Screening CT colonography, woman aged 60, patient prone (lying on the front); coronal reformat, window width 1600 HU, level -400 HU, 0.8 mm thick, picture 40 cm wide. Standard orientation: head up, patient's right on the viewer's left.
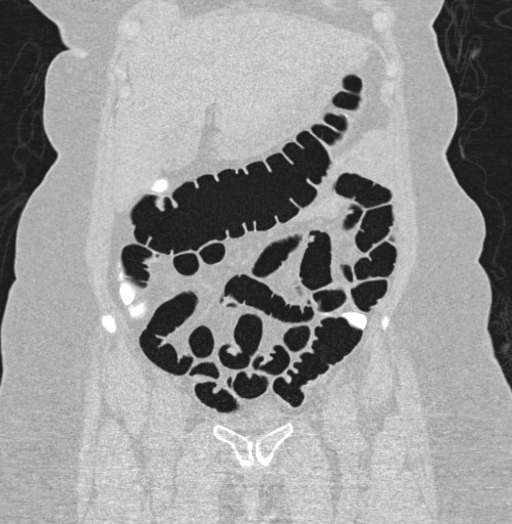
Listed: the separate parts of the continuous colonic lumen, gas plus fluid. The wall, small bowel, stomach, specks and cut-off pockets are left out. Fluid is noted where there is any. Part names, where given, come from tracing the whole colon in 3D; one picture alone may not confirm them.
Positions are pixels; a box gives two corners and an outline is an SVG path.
Colon lumen: 7 pieces.
Cecum, on the patient's right, at x1=121 y1=283 x2=132 y2=302: 0.8 cm wide, fluid-filled, almost no gas, tagged (800 HU). Transverse colon, across the midline, at outline M304 131L323 147L329 163L319 182L305 178L315 189L308 204L288 198L298 210L287 220L275 214L266 229H257L254 219L248 229L243 221L238 236L226 228L221 240L176 253L150 247V234L144 244L137 240L132 212L145 197L153 195L163 212L166 198L176 209L175 190L187 182L198 188L204 175L216 182L228 169L248 175L247 166L257 162L271 173L267 159L276 154L293 165L283 148L293 142L303 149L297 136Z: 4.1 cm wide. Sigmoid colon near the descending colon, on the patient's left, at outline M339 317L345 319L351 328L361 331L359 340L339 360L327 362L328 366L323 373H318L313 379L301 384L298 388L303 397L298 405H292L274 390V382L281 378L289 384L292 377L287 373L288 370L298 374L299 369L294 363L303 361L302 354L315 352L312 346L313 342L319 339L315 334L317 326L321 328V321L326 318Z: 2.8 cm wide, gas-filled; some tagged residue lies along the wall. Transverse colon near the left colic (splenic) flexure, on the patient's left, at outline M315 125L325 126L334 132L338 133L339 135L331 143H328L313 132L312 127Z: 1.0 cm wide. Transverse colon near the left colic (splenic) flexure, on the patient's left, at x1=325 y1=114 x2=345 y2=130: 0.9 cm wide. Left colic (splenic) flexure, on the patient's left, at x1=333 y1=92 x2=359 y2=109: 1.2 cm wide. Left colic (splenic) flexure, on the patient's left, at x1=344 y1=76 x2=360 y2=92: 1.1 cm wide.